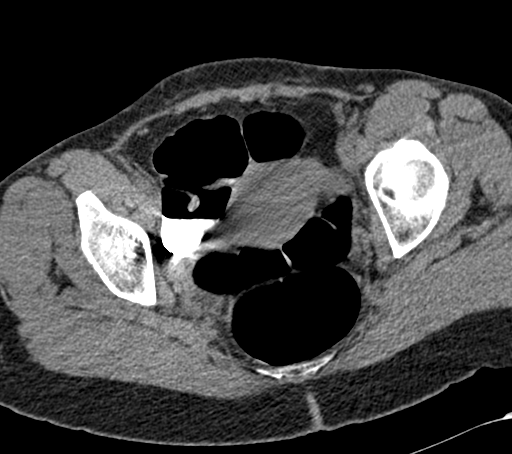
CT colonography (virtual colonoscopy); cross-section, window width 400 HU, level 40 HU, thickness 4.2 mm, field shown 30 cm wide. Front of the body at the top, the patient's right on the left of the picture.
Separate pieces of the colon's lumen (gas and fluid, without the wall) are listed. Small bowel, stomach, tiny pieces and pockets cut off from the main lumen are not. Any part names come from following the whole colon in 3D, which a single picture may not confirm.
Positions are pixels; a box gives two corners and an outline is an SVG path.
The fluid lies against the posterior wall of the bowel, so the patient is supine.
Level: about 11 cm below the top of the iliac crests. The open lumen of the colon shows in 6 places.
Colonic loop, on the patient's right, at x1=154 y1=121 x2=246 y2=185: 3.3 cm wide, filled with gas. Colonic loop, on the patient's right, at outline M227 188L228 194L217 216L218 221L200 235L194 248L178 259L163 243V193L165 191L184 197L187 200L184 209L191 216L202 205L200 192L218 194Z: 2.2 cm wide, about 60% fluid, tagged (1430 HU), up to 29 mm deep, fluid at x1=163 y1=211 x2=218 y2=259. Colonic loop, near the midline, at x1=197 y1=251 x2=287 y2=288: 1.8 cm wide, gas only. Colonic loop, near the midline, at x1=237 y1=270 x2=358 y2=362: 4.4 cm wide, no fluid. Colonic loop, near the midline, at x1=245 y1=114 x2=299 y2=159: 2.5 cm wide, gas-filled, no fluid. Colonic loop, on the patient's left, at outline M342 200L349 204L343 253L330 261L297 265L284 250V246L312 221H321L333 233L339 232L341 229L338 224L327 217L325 212Z: 2.3 cm wide, gas only.